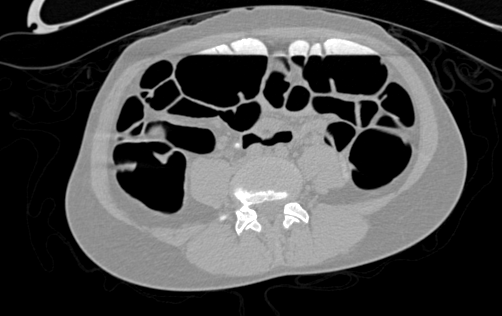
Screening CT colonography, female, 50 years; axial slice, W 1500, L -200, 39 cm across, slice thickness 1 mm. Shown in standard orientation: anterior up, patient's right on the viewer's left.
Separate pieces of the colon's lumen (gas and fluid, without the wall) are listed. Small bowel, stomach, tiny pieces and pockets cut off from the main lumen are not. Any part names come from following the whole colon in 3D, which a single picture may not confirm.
Pixels: a box is [left, top, right, bottom], an outline [x, y, x, y, ...], a point [x, y].
Patient prone (lying on the front): fluid settles along the anterior wall.
Level: at the top of the iliac crests. 5 separate pieces of colon lumen.
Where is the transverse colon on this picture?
On the patient's right, [176, 38, 268, 106], 4.3 cm wide, 20% of it is fluid, tagged bright, near 480 HU, up to 15 mm deep, fluid at [196, 38, 268, 56]; on the patient's left, outline [331, 38, 349, 40, 377, 52, 379, 63, 386, 69, 386, 77, 375, 92, 338, 91, 332, 77, 328, 78, 329, 91, 314, 91, 303, 75, 303, 66, 291, 56, 271, 55, 271, 52, 284, 52, 298, 41, 321, 44], 3.8 cm wide, 30% of it is fluid, contrast-tagged, about 450 HU, up to 16 mm deep, fluid at [271, 38, 377, 57].
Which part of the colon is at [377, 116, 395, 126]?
Sigmoid-descending junction, 0.7 cm wide, gas only.
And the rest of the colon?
Cecum near the ascending colon, on the patient's right, [113, 142, 185, 212], 3.5 cm wide, gas-filled, no fluid.
Descending colon, on the patient's left, [349, 129, 410, 188], 3.9 cm wide, gas-filled, no fluid.
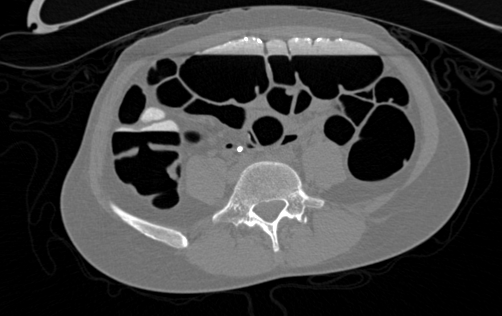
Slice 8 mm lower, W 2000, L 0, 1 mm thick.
Colon lumen: 4 pieces.
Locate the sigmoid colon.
Near the midline, [253, 117, 282, 144], 2.0 cm wide, gas-filled, no fluid.
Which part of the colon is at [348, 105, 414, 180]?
Sigmoid-descending junction, 4.0 cm wide, filled with gas.
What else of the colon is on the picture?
Cecum near the ascending colon, on the patient's right, outline [149, 109, 162, 110, 165, 117, 178, 126, 177, 144, 146, 143, 152, 151, 177, 154, 165, 167, 168, 177, 176, 183, 178, 197, 169, 207, 153, 203, 161, 192, 140, 193, 131, 182, 120, 178, 115, 167, 116, 160, 134, 157, 139, 146, 114, 153, 113, 134, 119, 128, 142, 126, 144, 112], 3.0 cm wide, fluid fills about 20%, contrast-tagged, about 570 HU, fluid at [117, 109, 178, 132].
Transverse colon, across the midline, [180, 37, 382, 102], 4.3 cm wide, 25% of it is fluid, tagged (410 HU), up to 16 mm deep, fluid at [197, 37, 377, 57].
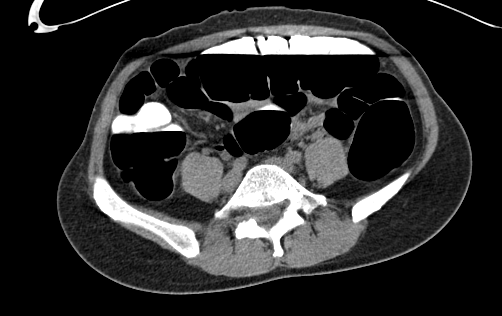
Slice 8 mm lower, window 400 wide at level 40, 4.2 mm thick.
Colon lumen: 6 pieces.
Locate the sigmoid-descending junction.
On the patient's left, [349, 101, 413, 178], 4.4 cm wide, gas-filled, no fluid.
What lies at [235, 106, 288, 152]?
Sigmoid colon, 2.9 cm wide, about 5% fluid, tagged bright, near 340 HU, up to 5 mm deep, fluid at [262, 106, 278, 111].
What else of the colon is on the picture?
Cecum, on the patient's right, outline [150, 103, 162, 105, 168, 119, 181, 128, 184, 136, 179, 151, 160, 156, 164, 164, 174, 163, 170, 174, 171, 189, 160, 198, 144, 195, 131, 175, 134, 163, 120, 167, 112, 151, 113, 138, 130, 139, 133, 136, 131, 133, 116, 135, 114, 120, 131, 117], 3.4 cm wide, 30% of it is fluid, contrast-tagged, about 520 HU, up to 26 mm deep, fluid at [114, 103, 181, 135].
Transverse colon, on the patient's right, [188, 65, 196, 81], 0.5 cm wide, gas only.
Transverse colon, across the midline, [197, 37, 376, 101], 4.3 cm wide, 30% of it is fluid, tagged (430 HU), up to 16 mm deep, fluid at [201, 37, 374, 57].
Sigmoid colon, on the patient's right, [225, 138, 238, 153], 0.7 cm wide, filled with gas.